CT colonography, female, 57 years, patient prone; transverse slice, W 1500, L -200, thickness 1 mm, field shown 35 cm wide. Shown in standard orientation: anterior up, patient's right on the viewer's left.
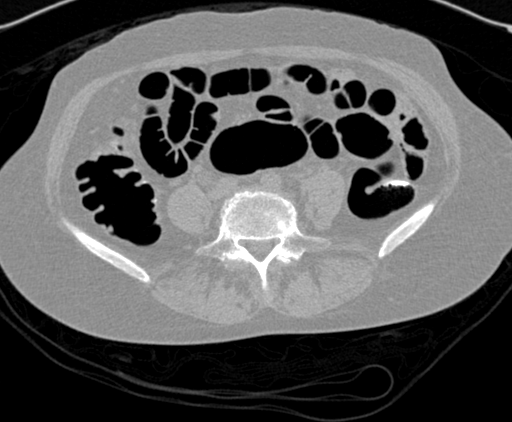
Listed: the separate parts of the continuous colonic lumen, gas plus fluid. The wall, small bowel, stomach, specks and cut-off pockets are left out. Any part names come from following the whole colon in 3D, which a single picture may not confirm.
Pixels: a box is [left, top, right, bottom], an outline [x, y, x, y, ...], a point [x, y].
Level: at the iliac crests. 4 separate pieces of colon lumen.
1. Ascending colon near the cecum, on the patient's right: outline [111, 155, 132, 161, 129, 166, 113, 168, 111, 171, 115, 175, 122, 179, 129, 173, 138, 173, 140, 177, 133, 185, 146, 184, 152, 190, 149, 200, 155, 215, 152, 224, 159, 227, 159, 234, 150, 243, 139, 244, 119, 236, 114, 233, 111, 223, 96, 221, 96, 214, 105, 209, 102, 203, 93, 209, 83, 203, 83, 198, 97, 188, 91, 185, 80, 190, 80, 185, 90, 178, 78, 178, 78, 168, 87, 161, 96, 162, 101, 156]; 3.1 cm wide; no fluid.
2. Sigmoid colon, across the midline: [210, 121, 307, 173]; 3.2 cm wide; gas-filled, no fluid.
3. Sigmoid colon, on the patient's left: [336, 113, 391, 157]; 2.6 cm wide; no fluid.
4. Descending colon near the sigmoid colon, on the patient's left: outline [362, 168, 371, 170, 379, 176, 372, 184, 364, 187, 363, 191, 367, 195, 381, 187, 383, 191, 390, 191, 392, 186, 386, 184, 388, 182, 404, 181, 412, 190, 410, 200, 380, 216, 361, 217, 355, 214, 349, 206, 348, 196, 353, 177]; 1.7 cm wide; 5% of it is fluid, tagged (840 HU), up to 5 mm deep, fluid at [386, 181, 407, 188].